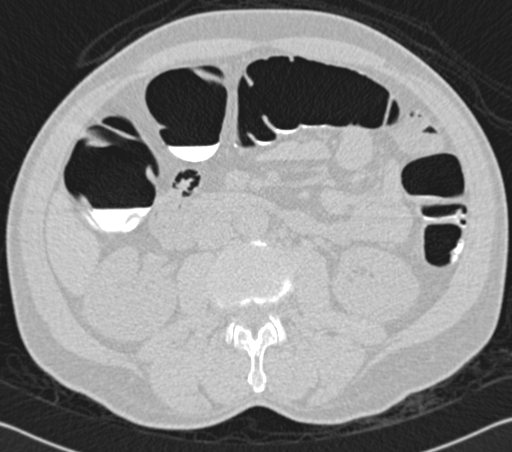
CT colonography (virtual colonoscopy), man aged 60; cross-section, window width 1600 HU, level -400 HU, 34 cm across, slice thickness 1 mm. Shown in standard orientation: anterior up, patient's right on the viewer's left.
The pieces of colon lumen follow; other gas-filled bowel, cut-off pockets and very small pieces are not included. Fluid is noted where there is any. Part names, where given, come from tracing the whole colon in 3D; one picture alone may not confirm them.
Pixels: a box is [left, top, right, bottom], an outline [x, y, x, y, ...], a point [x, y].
Position: supine (lying on the back), as the fluid layers on the back side.
Height: about 6 cm above the iliac crests. The open lumen of the colon shows in 8 places.
Ascending colon, on the patient's right, at outline [94, 126, 141, 142, 155, 161, 156, 174, 150, 164, 144, 168, 144, 175, 154, 189, 152, 202, 127, 231, 95, 227, 94, 207, 84, 194, 74, 195, 65, 182, 65, 169, 78, 141, 94, 148, 113, 144, 98, 129, 91, 128]: 4.2 cm wide, 20% of it is fluid, contrast-tagged, about 820 HU, up to 17 mm deep, fluid at [93, 206, 149, 231]. Ascending colon, on the patient's right, at [103, 117, 137, 136]: 0.7 cm wide. Transverse colon near the hepatic flexure, on the patient's right, at [146, 69, 226, 160]: 4.1 cm wide, fluid fills about 10%, tagged (1100 HU), up to 13 mm deep, fluid at [169, 142, 217, 160]. Transverse colon, on the patient's left, at [238, 57, 388, 145]: 4.5 cm wide, under 5% fluid, tagged (370 HU), fluid at [275, 123, 312, 133]. Transverse colon, on the patient's left, at [388, 101, 398, 123]: 0.5 cm wide. Descending colon, on the patient's left, at [402, 154, 463, 196]: 2.6 cm wide. Descending colon, on the patient's left, at [423, 205, 465, 215]: 0.6 cm wide, gas, with bright residue at its wall. Descending colon, on the patient's left, at [425, 224, 460, 265]: 1.9 cm wide, gas-filled; some tagged residue lies along the wall.